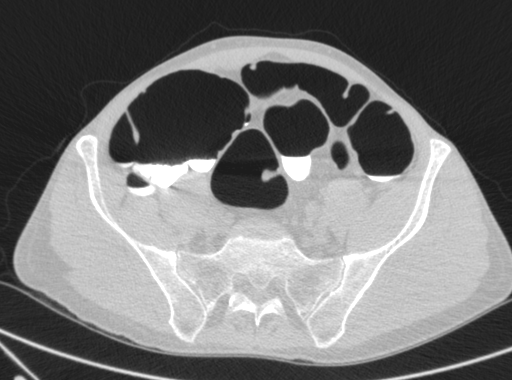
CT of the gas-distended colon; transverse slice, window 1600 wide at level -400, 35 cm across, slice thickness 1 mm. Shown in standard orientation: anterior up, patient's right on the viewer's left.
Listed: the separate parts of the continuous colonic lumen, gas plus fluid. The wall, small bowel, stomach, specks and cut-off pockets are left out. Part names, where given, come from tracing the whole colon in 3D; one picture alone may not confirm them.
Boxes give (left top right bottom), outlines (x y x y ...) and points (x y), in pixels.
Patient supine (face up): fluid settles along the back wall.
The slice lies about 7 cm below the top of the iliac crests. The open lumen of the colon shows in 5 places.
1. Cecum, on the patient's right: (110 71 247 186); 6.3 cm wide; about 15% fluid, tagged bright, near 1150 HU, up to 21 mm deep, fluid at (124 156 213 186).
2. Cecum-ascending junction, on the patient's right: (127 175 147 195); 0.8 cm wide; 70% of it is fluid, tagged (540 HU), up to 8 mm deep, fluid at (127 184 147 195).
3. Sigmoid colon near the rectum, near the midline: (212 130 286 207); 3.3 cm wide; filled with gas.
4. Sigmoid colon, on the patient's left: outline (303 100 319 110 326 121 327 133 321 144 309 150 309 168 304 178 294 179 284 168 283 154 266 130 264 119 270 108 289 108); 3.3 cm wide; about 20% fluid, tagged (910 HU), up to 18 mm deep, fluid at (283 153 309 179).
5. Sigmoid colon, on the patient's left: (348 101 412 182); 3.7 cm wide; about 5% fluid, tagged (550 HU), up to 7 mm deep, fluid at (368 173 400 182).